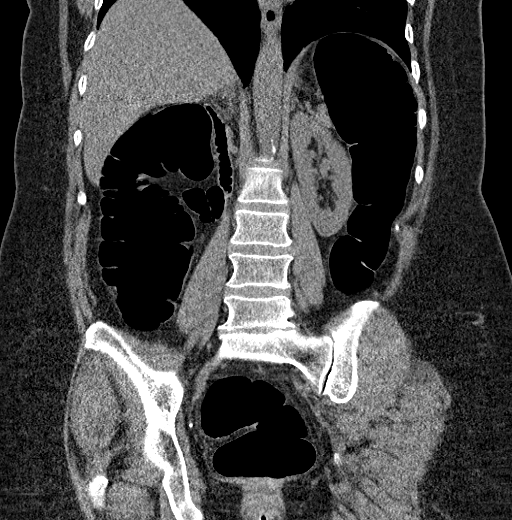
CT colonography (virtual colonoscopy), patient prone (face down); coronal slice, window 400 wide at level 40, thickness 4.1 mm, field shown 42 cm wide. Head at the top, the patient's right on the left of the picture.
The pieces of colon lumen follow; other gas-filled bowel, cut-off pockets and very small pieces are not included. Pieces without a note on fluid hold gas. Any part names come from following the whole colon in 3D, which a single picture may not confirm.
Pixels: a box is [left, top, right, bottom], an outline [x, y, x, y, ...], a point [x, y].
3 separate pieces of colon lumen.
1. Colon, on the patient's right: outline [185, 105, 199, 106, 209, 119, 209, 172, 203, 178, 187, 176, 180, 156, 173, 170, 162, 159, 156, 162, 158, 174, 137, 171, 130, 179, 137, 194, 152, 186, 163, 192, 155, 200, 174, 198, 172, 205, 180, 209, 170, 214, 186, 213, 193, 229, 190, 239, 174, 242, 184, 247, 188, 261, 177, 295, 160, 298, 172, 307, 170, 314, 159, 319, 127, 309, 156, 324, 146, 328, 127, 320, 118, 285, 103, 273, 120, 267, 102, 265, 101, 244, 126, 242, 103, 237, 103, 218, 116, 215, 103, 212, 102, 201, 118, 199, 105, 193, 123, 189, 105, 187, 104, 170, 109, 157, 126, 164, 111, 152, 138, 122]; 5.2 cm wide.
2. Colon, across the midline: [202, 378, 314, 476]; 4.0 cm wide.
3. Colon, on the patient's left: outline [342, 34, 385, 49, 388, 59, 402, 69, 403, 83, 408, 84, 415, 103, 411, 113, 413, 155, 401, 204, 388, 224, 383, 256, 375, 268, 361, 259, 359, 264, 371, 275, 350, 288, 338, 286, 333, 278, 332, 249, 343, 237, 358, 244, 365, 242, 350, 233, 349, 220, 358, 207, 370, 208, 375, 204, 355, 198, 350, 148, 360, 143, 348, 142, 338, 131, 314, 59, 325, 39]; 6.6 cm wide.